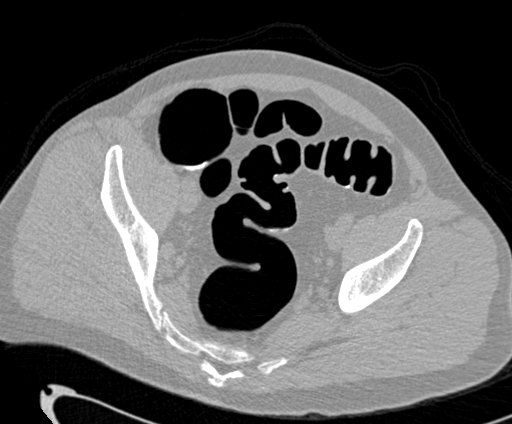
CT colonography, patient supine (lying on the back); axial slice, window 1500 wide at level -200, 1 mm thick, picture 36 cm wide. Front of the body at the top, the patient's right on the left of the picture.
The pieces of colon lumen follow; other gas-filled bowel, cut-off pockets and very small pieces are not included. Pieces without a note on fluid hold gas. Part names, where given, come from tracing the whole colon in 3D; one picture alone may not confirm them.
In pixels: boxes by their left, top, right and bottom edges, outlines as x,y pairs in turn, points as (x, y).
Level: about 10 cm below the top of the iliac crests. The open lumen of the colon shows in 4 places.
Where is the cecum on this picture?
On the patient's right, (l=159, t=89, r=231, b=169), 4.8 cm wide, under 5% fluid, contrast-tagged, about 620 HU, up to 6 mm deep, fluid at (l=177, t=161, r=205, b=169).
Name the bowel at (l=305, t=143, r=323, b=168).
Sigmoid colon, 1.1 cm wide.
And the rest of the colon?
Sigmoid colon near the rectum, near the midline, outline (285,139,297,143,299,164,291,172,274,173,271,179,276,184,286,184,281,191,293,197,295,220,286,231,272,230,271,226,260,225,247,216,241,222,287,247,295,266,294,289,288,301,259,326,220,328,208,322,200,308,203,285,219,268,257,272,261,265,257,261,228,259,217,251,212,228,215,211,236,194,247,195,266,211,272,208,268,201,241,185,247,179,239,176,238,170,251,151,261,145,270,147,274,161,281,165,277,144), 4.3 cm wide, under 5% fluid, up to 4 mm deep, fluid at (l=277, t=226, r=289, b=231).
Sigmoid colon, on the patient's left, outline (346,137,347,142,342,155,345,161,350,158,352,145,357,140,366,141,370,145,371,159,377,156,378,147,382,147,390,155,390,184,384,193,371,193,377,179,374,174,366,180,363,191,354,189,357,178,354,174,349,176,347,184,338,182,333,174,329,176,325,174,330,142), 1.7 cm wide.